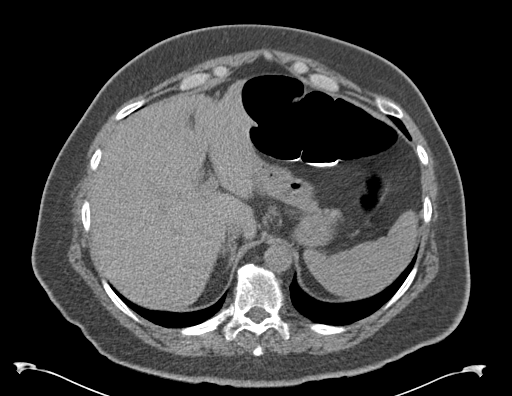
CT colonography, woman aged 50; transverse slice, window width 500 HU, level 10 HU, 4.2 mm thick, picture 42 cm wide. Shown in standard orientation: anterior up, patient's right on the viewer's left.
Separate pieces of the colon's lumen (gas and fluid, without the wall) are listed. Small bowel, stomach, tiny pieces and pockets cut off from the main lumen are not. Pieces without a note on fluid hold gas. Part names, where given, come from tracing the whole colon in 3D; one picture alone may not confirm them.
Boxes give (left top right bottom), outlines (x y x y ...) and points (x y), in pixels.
Position: supine (face up), as the fluid layers on the posterior side.
The slice lies about 18 cm above the iliac crests. Colon lumen: one piece.
1. Splenic flexure running into the transverse colon, on the patient's left: outline (261 77 284 77 299 82 302 90 289 100 291 106 315 92 326 95 333 103 342 100 391 129 393 139 377 151 339 157 328 166 311 165 304 160 303 147 294 158 266 152 253 141 251 131 260 125 248 112 243 98 246 84); 4.8 cm wide; a little fluid, contrast-tagged, about 580 HU, fluid at (310 157 338 166).